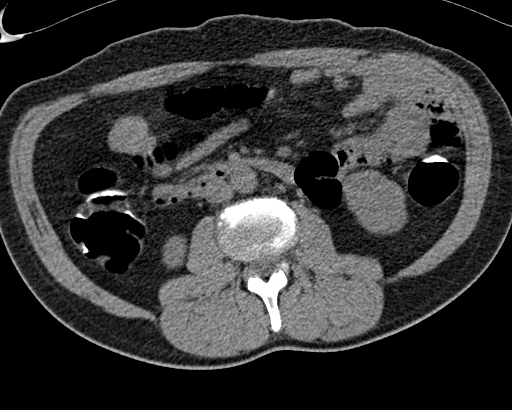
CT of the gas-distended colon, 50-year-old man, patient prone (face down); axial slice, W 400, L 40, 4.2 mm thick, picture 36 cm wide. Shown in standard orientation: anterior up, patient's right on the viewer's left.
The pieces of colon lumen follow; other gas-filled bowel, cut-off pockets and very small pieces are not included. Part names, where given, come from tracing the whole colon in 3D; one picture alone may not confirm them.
In pixels: boxes by their left, top, right and bottom edges, outlines as x,y pairs in turn, points as (x, y).
Level: about 6 cm above the iliac crests. The open lumen of the colon shows in 3 places.
Ascending colon near the cecum, on the patient's right, at outline (124,212,129,213,126,216,136,225,136,228,133,229,130,223,127,224,122,232,122,235,135,243,138,248,130,259,120,256,113,250,110,252,100,251,93,246,88,246,82,235,80,234,77,238,73,235,72,223,75,219,89,222,94,215,110,213,124,216): 2.5 cm wide, gas, with bright residue at its wall. Cecum, on the patient's right, at (l=82, t=172, r=108, b=190): 1.1 cm wide, no fluid. Descending colon, on the patient's left, at (l=409, t=157, r=456, b=203): 2.8 cm wide, about 10% fluid, tagged (470 HU), up to 6 mm deep, fluid at (l=423, t=157, r=446, b=164).